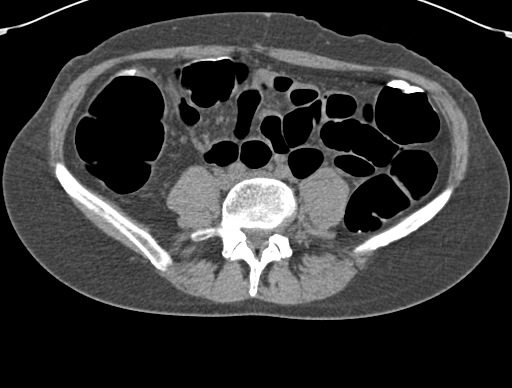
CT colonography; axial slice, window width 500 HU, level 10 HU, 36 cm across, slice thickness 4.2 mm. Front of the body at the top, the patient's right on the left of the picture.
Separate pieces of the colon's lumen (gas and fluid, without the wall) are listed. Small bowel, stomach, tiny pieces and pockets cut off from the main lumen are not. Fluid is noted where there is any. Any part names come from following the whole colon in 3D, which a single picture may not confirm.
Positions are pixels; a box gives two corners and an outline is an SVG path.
The fluid lies against the front wall of the bowel, so the patient is prone.
Level: about 1 cm below the iliac crests. Colon lumen: 5 pieces.
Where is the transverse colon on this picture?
On the patient's right, x1=183 y1=58 x2=232 y2=106, 2.7 cm wide; on the patient's left, x1=376 y1=81 x2=438 y2=142, 3.2 cm wide, about 10% fluid, tagged (1090 HU), up to 10 mm deep, fluid at x1=388 y1=81 x2=423 y2=94.
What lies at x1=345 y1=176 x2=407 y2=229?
Sigmoid-descending junction, 2.3 cm wide.
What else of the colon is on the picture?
Cecum, on the patient's right, x1=77 y1=77 x2=162 y2=192, 4.4 cm wide.
Sigmoid-descending junction, on the patient's left, x1=391 y1=152 x2=435 y2=193, 2.5 cm wide.